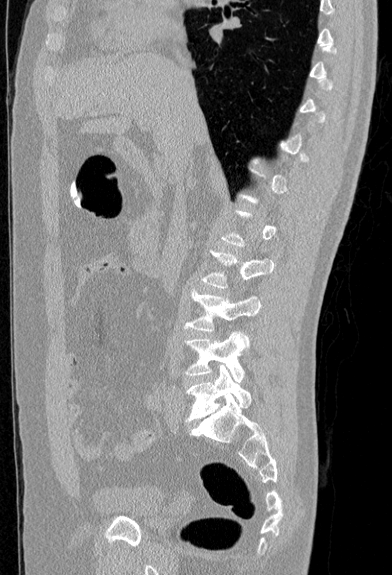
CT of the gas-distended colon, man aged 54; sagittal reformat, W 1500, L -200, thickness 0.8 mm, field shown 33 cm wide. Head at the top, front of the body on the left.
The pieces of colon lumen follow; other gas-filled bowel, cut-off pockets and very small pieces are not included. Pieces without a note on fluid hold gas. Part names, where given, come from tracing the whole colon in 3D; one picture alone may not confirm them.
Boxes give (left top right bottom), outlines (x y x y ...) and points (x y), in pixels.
The fluid lies against the anterior wall of the bowel, so the patient is prone (face down).
The plane lies 3 cm right of the midline. 3 separate pieces of colon lumen.
Transverse colon near the right colic (hepatic) flexure at (70 156 121 217): 3.1 cm wide, fluid fills about 10%, tagged bright, near 770 HU, up to 11 mm deep, fluid at (70 181 82 206). Rectum at (181 518 240 549): 2.5 cm wide. Rectum at outline (211 464 221 464 227 468 232 468 244 483 249 502 253 506 252 514 249 517 245 518 236 514 232 510 234 507 232 504 221 504 213 499 204 486 201 477 203 467): 2.8 cm wide.